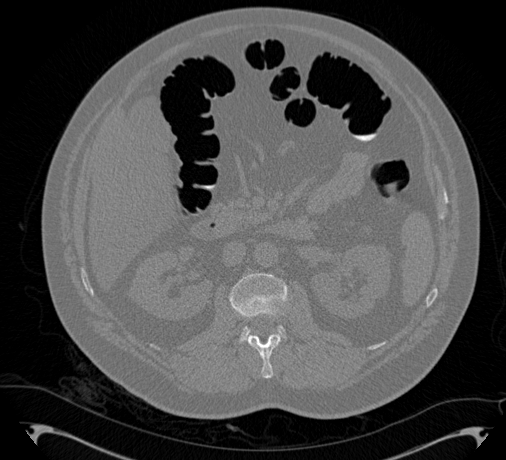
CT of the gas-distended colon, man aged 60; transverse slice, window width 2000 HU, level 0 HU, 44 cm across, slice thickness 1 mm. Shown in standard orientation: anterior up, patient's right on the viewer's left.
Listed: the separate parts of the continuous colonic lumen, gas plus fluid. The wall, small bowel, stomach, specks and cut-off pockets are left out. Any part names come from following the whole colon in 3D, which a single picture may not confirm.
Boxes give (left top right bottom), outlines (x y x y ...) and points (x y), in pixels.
Patient supine (face up): fluid settles along the back wall.
Level: about 9 cm above the iliac crests. The open lumen of the colon shows in 3 places.
1. Transverse colon near the right colic (hepatic) flexure, on the patient's right: outline (206 57 225 66 234 84 223 95 214 91 211 96 201 88 209 108 199 116 211 116 213 126 200 134 215 135 219 149 214 157 193 161 199 166 213 166 217 175 213 183 191 184 210 193 205 207 196 205 192 212 179 195 178 189 184 185 180 177 184 163 175 149 178 137 161 108 161 91 166 85 164 81 175 76 173 71 186 65 184 60 202 61); 3.6 cm wide; gas, with bright residue at its wall.
2. Transverse colon, on the patient's left: outline (325 53 329 53 330 58 347 60 349 67 355 64 382 92 380 99 389 99 389 108 372 138 358 139 350 130 350 118 343 117 351 105 350 101 339 108 334 107 322 103 316 94 309 92 307 82 313 63); 3.7 cm wide; under 5% fluid, contrast-tagged, about 740 HU, up to 8 mm deep, fluid at (354 132 375 140).
3. Descending colon, on the patient's left: outline (401 160 404 162 408 174 408 180 403 187 398 189 399 182 402 181 401 179 396 179 382 184 377 182 375 176 376 172 384 163 393 161 396 162); 1.7 cm wide; filled with gas.